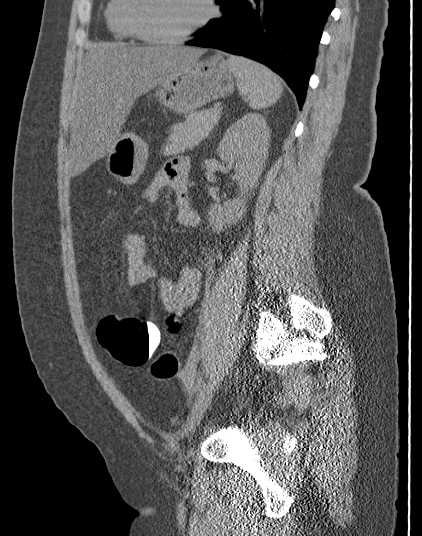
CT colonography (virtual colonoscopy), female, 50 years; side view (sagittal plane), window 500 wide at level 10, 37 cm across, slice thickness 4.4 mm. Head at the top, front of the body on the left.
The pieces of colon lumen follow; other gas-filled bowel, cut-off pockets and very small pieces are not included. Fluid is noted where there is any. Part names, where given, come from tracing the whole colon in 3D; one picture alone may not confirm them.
Pixels: a box is [left, top, right, bottom], an outline [x, y, x, y, ...], a point [x, y].
Patient supine (lying on the back): fluid settles along the back wall.
The plane lies 5 cm left of the midline. 2 separate pieces of colon lumen.
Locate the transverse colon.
[97, 317, 159, 365], 3.0 cm wide, 15% of it is fluid, contrast-tagged, about 1360 HU, up to 11 mm deep, fluid at [147, 323, 159, 355].
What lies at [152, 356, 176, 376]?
Sigmoid colon, 1.7 cm wide.